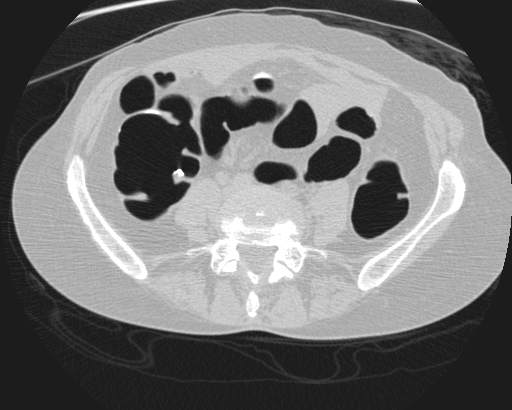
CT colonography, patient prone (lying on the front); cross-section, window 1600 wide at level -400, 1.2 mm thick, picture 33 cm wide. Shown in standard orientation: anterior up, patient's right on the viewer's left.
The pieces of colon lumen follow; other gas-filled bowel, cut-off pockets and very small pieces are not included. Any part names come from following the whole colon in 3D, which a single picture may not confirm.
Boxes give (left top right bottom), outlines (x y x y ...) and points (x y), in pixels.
Level: about 1 cm below the iliac crests. The open lumen of the colon shows in 3 places.
Colon, on the patient's right, at outline (175 96 183 98 190 107 188 123 199 147 196 153 184 146 180 154 197 160 198 169 193 175 186 175 179 166 173 170 174 185 188 184 183 194 153 218 140 218 125 202 147 202 149 196 141 190 124 193 115 183 119 134 128 119 141 114 155 115 178 126 181 121 171 111 159 108 162 100): 4.0 cm wide, gas-filled; some tagged residue lies along the wall. Colon, near the midline, at (254 72 271 90): 0.9 cm wide, 35% of it is fluid, contrast-tagged, about 440 HU, up to 5 mm deep, fluid at (254 72 270 79). Colon, on the patient's left, at (352 162 407 237): 2.9 cm wide, no fluid.